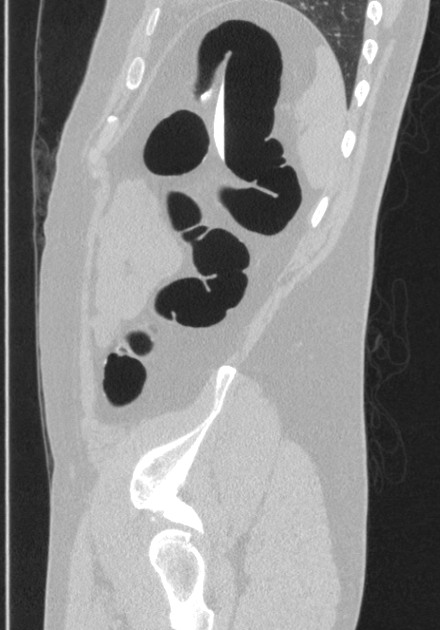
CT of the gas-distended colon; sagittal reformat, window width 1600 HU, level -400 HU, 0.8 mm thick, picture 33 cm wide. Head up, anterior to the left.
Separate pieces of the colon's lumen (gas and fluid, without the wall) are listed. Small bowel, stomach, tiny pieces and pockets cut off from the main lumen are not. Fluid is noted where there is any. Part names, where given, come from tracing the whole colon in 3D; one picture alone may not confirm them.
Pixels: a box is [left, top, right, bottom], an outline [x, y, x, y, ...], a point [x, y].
Patient prone: fluid settles along the anterior wall.
The plane lies 11 cm left of the midline. The open lumen of the colon shows in 6 places.
1. Colonic loop: [104, 354, 145, 404]; 2.9 cm wide.
2. Colonic loop: [130, 333, 150, 353]; 1.3 cm wide.
3. Colonic loop: [144, 111, 207, 174]; 4.1 cm wide.
4. Colonic loop: outline [199, 227, 205, 229, 194, 241, 201, 241, 212, 230, 224, 230, 244, 246, 248, 262, 240, 270, 246, 283, 237, 303, 228, 307, 218, 321, 192, 326, 179, 322, 172, 309, 171, 318, 164, 316, 156, 303, 161, 291, 184, 279, 199, 280, 207, 292, 211, 291, 207, 281, 218, 274, 200, 272, 194, 260, 193, 243, 184, 237, 184, 233]; 3.2 cm wide.
5. Colonic loop: [168, 193, 199, 229]; 2.0 cm wide.
6. Colonic loop: outline [234, 20, 249, 22, 265, 31, 277, 46, 281, 65, 272, 125, 263, 140, 275, 139, 280, 145, 284, 162, 278, 167, 292, 169, 300, 200, 284, 226, 269, 234, 242, 225, 222, 198, 225, 190, 250, 188, 274, 198, 279, 196, 257, 184, 257, 178, 247, 181, 236, 174, 216, 147, 216, 107, 220, 90, 226, 86, 227, 65, 233, 52, 229, 49, 223, 54, 205, 87, 207, 81, 202, 86, 200, 82, 199, 55, 204, 39, 223, 23]; 4.4 cm wide; 5% of it is fluid, contrast-tagged, about 970 HU, up to 10 mm deep, fluid at [214, 85, 226, 157].